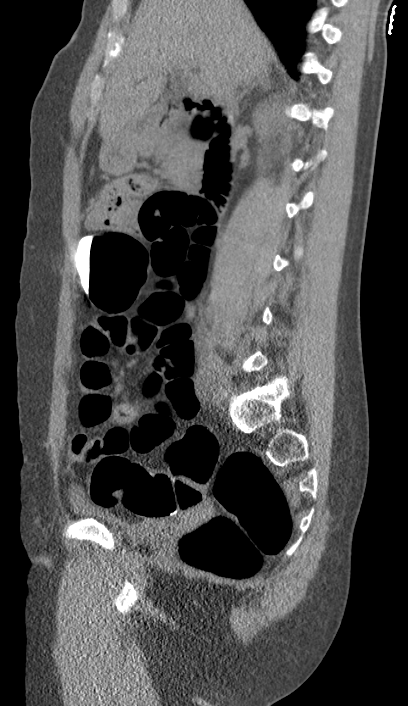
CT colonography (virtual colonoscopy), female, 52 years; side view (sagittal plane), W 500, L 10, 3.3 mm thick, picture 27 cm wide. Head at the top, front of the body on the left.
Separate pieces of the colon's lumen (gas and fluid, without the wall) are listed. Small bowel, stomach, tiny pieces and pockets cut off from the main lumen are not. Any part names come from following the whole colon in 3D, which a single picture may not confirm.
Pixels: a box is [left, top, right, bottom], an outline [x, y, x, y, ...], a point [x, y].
Position: prone (lying on the front), as the fluid layers on the front side.
The plane lies 3 cm right of the midline. The open lumen of the colon shows in 6 places.
1. Transverse colon: [78, 234, 146, 310]; 3.8 cm wide; fluid fills about 10%, tagged bright, near 1250 HU, fluid at [78, 237, 94, 294].
2. Sigmoid colon: outline [110, 457, 126, 460, 130, 465, 142, 469, 151, 479, 159, 476, 168, 479, 173, 509, 163, 515, 152, 515, 150, 512, 149, 515, 140, 514, 124, 503, 127, 490, 124, 486, 112, 489, 107, 495, 111, 504, 95, 501, 92, 496, 93, 474, 96, 467]; 2.4 cm wide; filled with gas.
3. Sigmoid colon: [169, 427, 216, 482]; 2.6 cm wide; no fluid.
4. Sigmoid colon: [177, 483, 200, 506]; 1.0 cm wide; gas-filled, no fluid.
5. Rectum: [182, 518, 259, 576]; 3.2 cm wide; filled with gas.
6. Sigmoid colon near the rectum: outline [237, 454, 256, 457, 282, 495, 289, 533, 275, 553, 267, 553, 261, 548, 240, 517, 217, 498, 215, 485, 222, 468]; 3.5 cm wide; gas only.